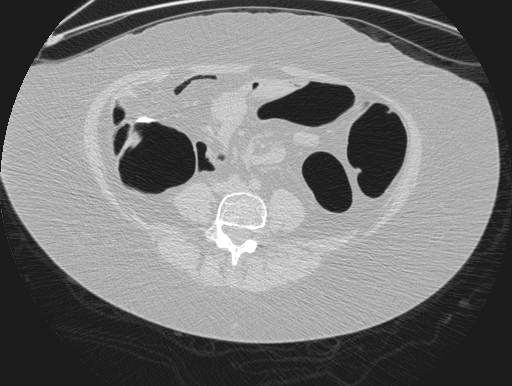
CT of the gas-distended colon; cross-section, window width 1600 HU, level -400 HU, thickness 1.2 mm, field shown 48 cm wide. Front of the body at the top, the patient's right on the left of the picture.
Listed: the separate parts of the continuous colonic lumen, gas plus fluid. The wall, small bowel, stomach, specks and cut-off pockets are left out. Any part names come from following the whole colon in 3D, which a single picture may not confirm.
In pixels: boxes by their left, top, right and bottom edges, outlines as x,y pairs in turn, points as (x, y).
Position: prone, as the fluid layers on the front side.
Height: about 1 cm above the iliac crests. Colon lumen: 5 pieces.
1. Loop of colon, on the patient's right: outline (126,124,128,126,125,133,125,139,118,152,116,153,114,145,116,135,119,129); 0.9 cm wide; gas only.
2. Loop of colon, on the patient's right: (l=119, t=118, r=194, b=192); 5.4 cm wide; a little fluid, tagged bright, near 990 HU, up to 6 mm deep, fluid at (l=136, t=118, r=154, b=123).
3. Loop of colon, on the patient's left: outline (311,82,347,87,353,95,352,104,332,120,318,125,306,125,281,117,261,118,258,115,258,110,263,105,283,98); 3.8 cm wide; no fluid.
4. Loop of colon, on the patient's left: (l=302, t=152, r=351, b=211); 3.5 cm wide; gas only.
5. Loop of colon, on the patient's left: (l=347, t=104, r=406, b=197); 5.3 cm wide; filled with gas.